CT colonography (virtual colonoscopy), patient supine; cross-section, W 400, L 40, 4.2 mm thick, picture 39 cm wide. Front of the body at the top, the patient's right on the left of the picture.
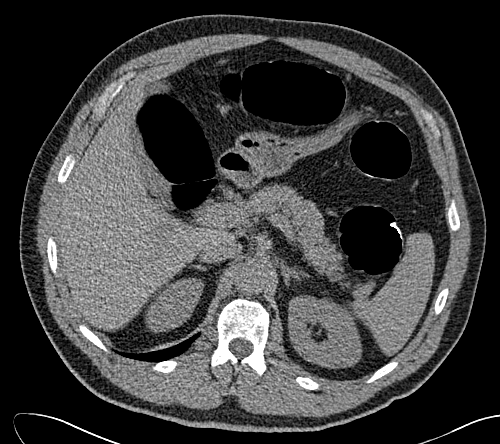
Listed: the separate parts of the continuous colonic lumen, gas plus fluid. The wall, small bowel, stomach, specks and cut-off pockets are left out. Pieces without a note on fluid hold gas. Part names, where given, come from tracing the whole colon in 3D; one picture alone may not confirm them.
Pixels: a box is [left, top, right, bottom], an outline [x, y, x, y, ...], a point [x, y].
The slice lies about 12 cm above the iliac crests. Colon lumen: 6 pieces.
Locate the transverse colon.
Near the midline, [227, 78, 238, 94], 0.9 cm wide; on the patient's left, [243, 62, 344, 122], 4.5 cm wide; on the patient's left, [352, 123, 410, 177], 4.0 cm wide.
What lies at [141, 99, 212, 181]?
Hepatic flexure, 4.3 cm wide.
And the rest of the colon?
Hepatic flexure running into the ascending colon, on the patient's right, outline [208, 181, 213, 181, 212, 186, 208, 188, 197, 200, 188, 202, 187, 204, 180, 201, 177, 193, 177, 186, 192, 185], 1.4 cm wide.
Descending colon running into the splenic flexure, on the patient's left, [341, 207, 400, 272], 3.6 cm wide, gas-filled; some tagged residue lies along the wall.
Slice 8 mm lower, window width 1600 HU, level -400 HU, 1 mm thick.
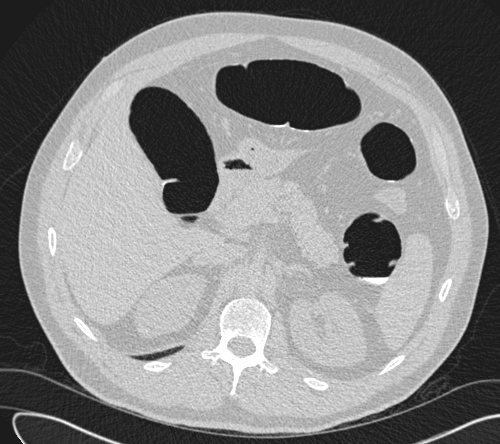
The open lumen of the colon shows in 4 places.
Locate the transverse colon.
On the patient's left, [216, 60, 360, 129], 4.9 cm wide, gas, with bright residue at its wall; on the patient's left, [361, 123, 415, 179], 3.7 cm wide.
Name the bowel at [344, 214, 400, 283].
Descending colon near the splenic flexure, 3.6 cm wide, 5% of it is fluid, tagged (760 HU), up to 6 mm deep, fluid at [357, 276, 388, 283].
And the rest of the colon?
Hepatic flexure running into the ascending colon, on the patient's right, outline [150, 87, 177, 96, 198, 118, 210, 140, 218, 181, 204, 210, 168, 210, 163, 198, 165, 185, 180, 180, 159, 175, 131, 129, 132, 102, 141, 90], 4.9 cm wide.
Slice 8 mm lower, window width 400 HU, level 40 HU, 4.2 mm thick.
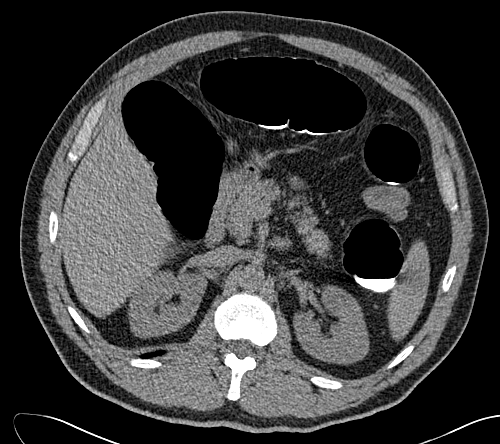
Colon lumen: 4 pieces.
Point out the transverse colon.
On the patient's left, [202, 58, 364, 134], 5.1 cm wide, a little fluid, tagged (370 HU), fluid at [299, 127, 313, 134]; on the patient's left, [366, 126, 417, 184], 3.9 cm wide.
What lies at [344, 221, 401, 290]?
Descending colon, 3.8 cm wide, fluid fills about 15%, tagged bright, near 1070 HU, up to 14 mm deep, fluid at [354, 273, 394, 290].
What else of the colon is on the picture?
Hepatic flexure running into the ascending colon, on the patient's right, outline [147, 82, 163, 84, 180, 95, 199, 112, 221, 143, 216, 195, 208, 207, 204, 230, 197, 236, 190, 236, 168, 218, 158, 201, 162, 177, 154, 168, 157, 162, 139, 148, 125, 122, 127, 96], 5.3 cm wide.